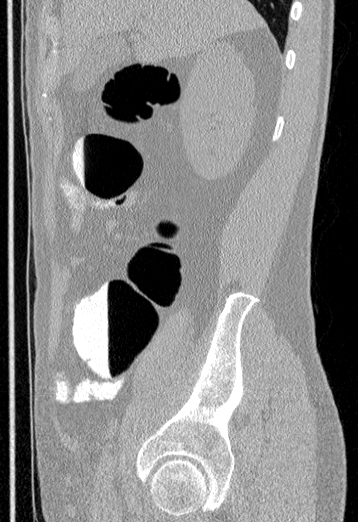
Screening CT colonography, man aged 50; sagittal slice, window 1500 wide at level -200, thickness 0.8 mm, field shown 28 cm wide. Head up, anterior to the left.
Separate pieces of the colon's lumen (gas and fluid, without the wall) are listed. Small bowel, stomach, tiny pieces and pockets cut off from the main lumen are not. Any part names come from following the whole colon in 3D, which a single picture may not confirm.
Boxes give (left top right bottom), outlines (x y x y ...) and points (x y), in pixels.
The fluid lies against the front wall of the bowel, so the patient is prone (face down).
The plane lies 7 cm right of the midline. Colon lumen: 5 pieces.
1. Transverse colon: (72 134 142 198); 4.6 cm wide; about 15% fluid, tagged (480 HU), up to 12 mm deep, fluid at (72 138 86 184).
2. Cecum near the ascending colon: (72 280 157 379); 5.8 cm wide; fluid fills about 45%, tagged bright, near 710 HU, up to 32 mm deep, fluid at (72 281 112 379).
3. Transverse colon running into the hepatic flexure: (102 64 179 121); 3.1 cm wide; no fluid.
4. Ascending colon: (128 248 180 306); 3.5 cm wide; gas only.
5. Ascending colon: (159 223 175 236); 0.9 cm wide; gas only.